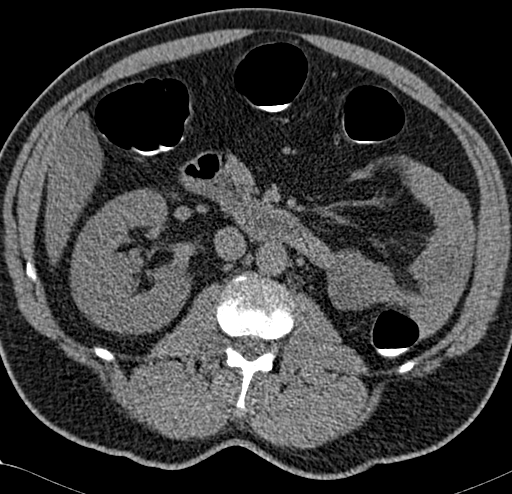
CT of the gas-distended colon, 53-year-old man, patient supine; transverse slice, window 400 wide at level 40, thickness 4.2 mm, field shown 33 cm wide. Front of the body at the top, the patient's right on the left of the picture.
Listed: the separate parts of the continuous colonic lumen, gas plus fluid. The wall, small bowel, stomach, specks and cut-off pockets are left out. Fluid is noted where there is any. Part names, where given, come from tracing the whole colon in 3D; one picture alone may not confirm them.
Boxes give (left top right bottom), outlines (x y x y ...) and points (x y), in pixels.
Level: about 8 cm above the top of the iliac crests. The open lumen of the colon shows in 4 places.
| Part | Side | Place | Width | Content |
| --- | --- | --- | --- | --- |
| hepatic flexure running into the ascending colon | on the patient's right | (96 80 187 149) | 3.7 cm | gas-filled; some tagged residue lies along the wall |
| transverse colon | near the midline | (247 44 305 111) | 3.4 cm | 5% of it is fluid, contrast-tagged, about 750 HU, up to 6 mm deep, fluid at (259 102 287 111) |
| transverse colon | on the patient's left | (346 89 402 143) | 2.8 cm | gas |
| descending colon | on the patient's left | (375 313 417 355) | 2.4 cm | about 15% fluid, tagged bright, near 580 HU, up to 6 mm deep, fluid at (379 346 406 355) |